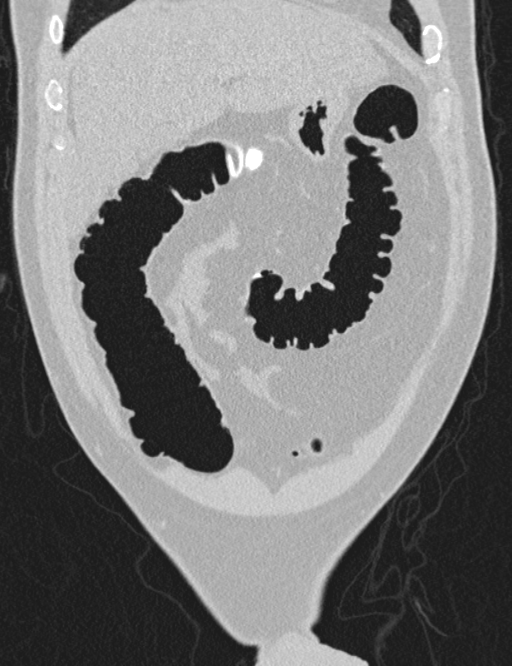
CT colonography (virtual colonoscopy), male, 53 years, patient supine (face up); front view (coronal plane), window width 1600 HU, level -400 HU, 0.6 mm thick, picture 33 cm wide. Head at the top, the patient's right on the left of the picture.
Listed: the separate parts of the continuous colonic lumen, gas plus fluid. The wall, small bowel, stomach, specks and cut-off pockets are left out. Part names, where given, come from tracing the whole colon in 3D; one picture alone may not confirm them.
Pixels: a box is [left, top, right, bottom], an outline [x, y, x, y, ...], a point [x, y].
3 separate pieces of colon lumen.
Stretch from the right colic (hepatic) flexure to the cecum, on the patient's right, at outline [209, 143, 221, 145, 225, 154, 229, 146, 260, 150, 262, 162, 244, 165, 236, 174, 226, 163, 227, 181, 219, 183, 211, 172, 212, 191, 201, 188, 197, 199, 184, 198, 169, 184, 182, 213, 138, 267, 143, 296, 173, 334, 231, 438, 225, 465, 201, 471, 164, 451, 151, 456, 143, 450, 145, 439, 135, 435, 130, 422, 135, 412, 122, 405, 97, 323, 83, 308, 85, 283, 75, 262, 85, 252, 83, 238, 92, 234, 88, 228, 105, 222, 100, 209, 121, 201, 125, 183, 150, 179, 168, 153]: 4.9 cm wide, under 5% fluid, contrast-tagged, about 570 HU, fluid at [225, 148, 263, 173]. Transverse colon, on the patient's left, at outline [349, 138, 373, 146, 369, 155, 380, 160, 376, 164, 390, 180, 381, 191, 394, 195, 388, 208, 399, 212, 399, 228, 379, 234, 391, 248, 376, 253, 389, 259, 389, 271, 371, 274, 382, 287, 367, 293, 371, 301, 364, 316, 342, 332, 333, 327, 322, 346, 310, 341, 300, 348, 294, 336, 292, 345, 287, 338, 284, 347, 275, 347, 272, 335, 268, 341, 256, 335, 257, 320, 248, 309, 251, 284, 267, 270, 281, 280, 273, 299, 294, 289, 297, 302, 312, 284, 336, 288, 324, 277, 342, 229, 351, 223, 349, 165, 358, 156, 346, 147]: 2.8 cm wide, gas-filled, no fluid. Transverse colon near the splenic flexure, on the patient's left, at [354, 85, 416, 142]: 2.5 cm wide, gas only.